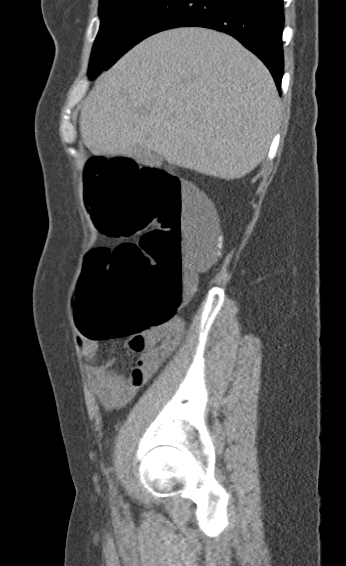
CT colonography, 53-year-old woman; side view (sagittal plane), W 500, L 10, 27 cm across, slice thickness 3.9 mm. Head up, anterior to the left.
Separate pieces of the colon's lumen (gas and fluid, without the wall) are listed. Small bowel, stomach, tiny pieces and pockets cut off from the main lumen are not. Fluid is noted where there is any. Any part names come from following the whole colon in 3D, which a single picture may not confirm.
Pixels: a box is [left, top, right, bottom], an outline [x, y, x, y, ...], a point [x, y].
Patient supine: fluid settles along the back wall.
The plane lies 9 cm right of the midline. The open lumen of the colon shows in one place.
1. Stretch from the hepatic flexure to the upper cecum or lowest ascending colon: [74, 158, 223, 338]; 5.2 cm wide; about 20% fluid, not tagged, about 20 HU, up to 35 mm deep, fluid at [179, 181, 223, 300].